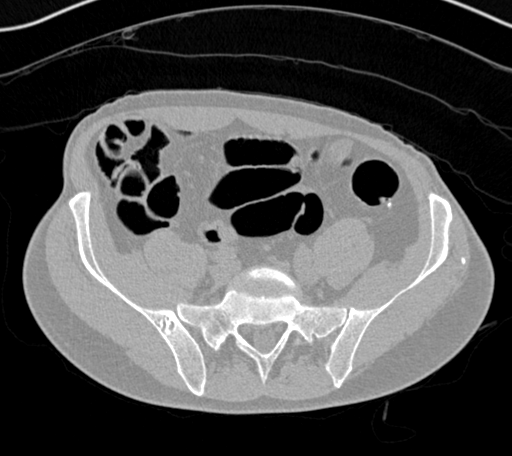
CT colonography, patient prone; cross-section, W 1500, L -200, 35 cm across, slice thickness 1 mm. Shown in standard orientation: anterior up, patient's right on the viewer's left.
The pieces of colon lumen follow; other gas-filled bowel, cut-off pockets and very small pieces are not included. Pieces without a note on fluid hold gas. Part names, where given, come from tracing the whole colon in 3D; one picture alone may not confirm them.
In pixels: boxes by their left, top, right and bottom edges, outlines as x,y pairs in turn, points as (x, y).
Level: about 5 cm below the top of the iliac crests. The open lumen of the colon shows in 2 places.
| Part | Side | Place | Width |
| --- | --- | --- | --- |
| cecum | on the patient's right | outline (122,200,128,203,135,202,143,207,144,214,147,218,153,221,167,222,168,225,156,227,145,233,135,233,124,223,118,214,117,208) | 1.6 cm |
| sigmoid colon | on the patient's left | (l=353, t=161, r=397, b=204) | 2.5 cm |